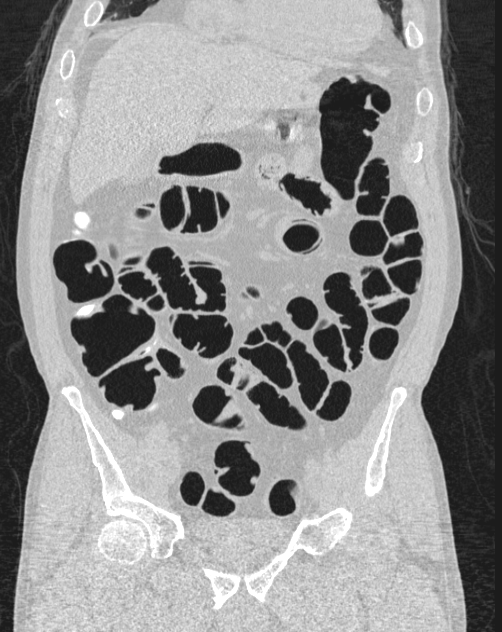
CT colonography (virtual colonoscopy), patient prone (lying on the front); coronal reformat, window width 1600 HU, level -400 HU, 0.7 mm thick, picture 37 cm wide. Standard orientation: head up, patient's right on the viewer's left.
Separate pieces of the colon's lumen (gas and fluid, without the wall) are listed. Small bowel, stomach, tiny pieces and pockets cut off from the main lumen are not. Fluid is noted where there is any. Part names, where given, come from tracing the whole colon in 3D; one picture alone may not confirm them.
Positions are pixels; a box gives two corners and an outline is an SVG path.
10 separate pieces of colon lumen.
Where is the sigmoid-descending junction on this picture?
On the patient's left, x1=370 y1=328 x2=397 y2=358, 1.9 cm wide.
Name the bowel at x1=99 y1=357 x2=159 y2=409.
Cecum, 2.8 cm wide.
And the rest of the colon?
Transverse colon, on the patient's right, x1=54 y1=241 x2=113 y2=301, 2.3 cm wide.
Upper cecum or lowest ascending colon, on the patient's right, outline M113 296H122L130 302L129 313L138 315L142 310L152 318L153 331L147 340L127 355L98 375H93L83 361L87 349L72 333V320L104 313L103 303Z, 3.7 cm wide.
Upper cecum or lowest ascending colon, on the patient's right, x1=77 y1=305 x2=94 y2=315, 0.7 cm wide, filled with fluid, contrast-tagged, about 810 HU.
Sigmoid colon, near the midline, x1=193 y1=386 x2=229 y2=422, 2.1 cm wide.
Sigmoid colon, near the midline, x1=215 y1=441 x2=259 y2=495, 1.9 cm wide.
Sigmoid colon, near the midline, x1=223 y1=415 x2=240 y2=427, 0.6 cm wide.
Sigmoid colon, on the patient's left, x1=269 y1=480 x2=294 y2=515, 1.7 cm wide.
Left colic (splenic) flexure running into the transverse colon, on the patient's left, outline M342 78L350 84L360 80L377 85L389 97V106L382 112L372 104L370 93L365 96L362 107L378 115L374 120L377 124L371 131L366 127L361 130L370 137L371 145L358 166L349 199H344L325 178L321 164L320 101L325 91Z, 3.4 cm wide.